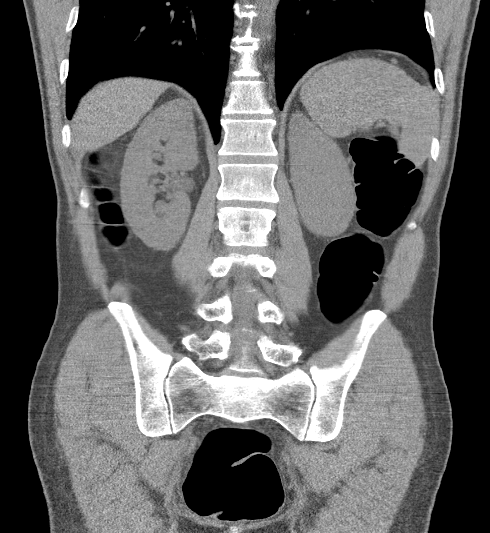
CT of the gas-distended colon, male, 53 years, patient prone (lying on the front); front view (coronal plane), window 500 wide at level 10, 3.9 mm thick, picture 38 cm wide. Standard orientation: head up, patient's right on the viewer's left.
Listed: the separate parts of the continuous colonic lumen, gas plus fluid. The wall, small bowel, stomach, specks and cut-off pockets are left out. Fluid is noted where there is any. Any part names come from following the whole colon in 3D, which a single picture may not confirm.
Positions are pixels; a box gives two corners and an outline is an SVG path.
Colon lumen: 5 pieces.
1. Loop of colon, on the patient's right: x1=103 y1=204 x2=120 y2=222; 1.2 cm wide.
2. Loop of colon, on the patient's right: x1=108 y1=227 x2=123 y2=238; 0.7 cm wide.
3. Rectum, near the midline: x1=183 y1=430 x2=283 y2=519; 4.3 cm wide.
4. Loop of colon, on the patient's left: x1=318 y1=237 x2=381 y2=318; 4.0 cm wide.
5. Loop of colon, on the patient's left: x1=350 y1=138 x2=420 y2=233; 3.6 cm wide.